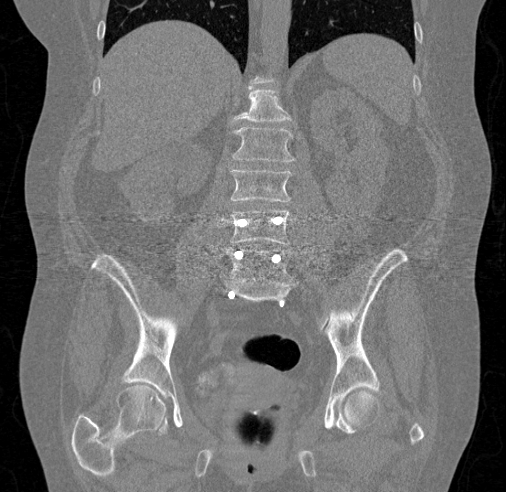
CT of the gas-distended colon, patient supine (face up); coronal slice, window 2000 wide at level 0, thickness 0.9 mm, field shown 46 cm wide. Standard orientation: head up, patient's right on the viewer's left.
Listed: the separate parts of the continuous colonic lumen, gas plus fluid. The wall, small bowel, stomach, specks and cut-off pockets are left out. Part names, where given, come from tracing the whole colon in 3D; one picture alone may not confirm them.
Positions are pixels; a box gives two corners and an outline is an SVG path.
2 separate pieces of colon lumen.
Rectum, near the midline, at outline M253 417L256 418L260 423L259 425L261 428L263 426L269 427L268 430L270 431L266 438L261 440L260 436L262 435L259 433L252 436L251 440L248 437V435L245 436L243 431V425L245 424L244 421L248 420V418Z: 1.4 cm wide, gas only. Sigmoid colon near the rectum, near the midline, at x1=245 y1=335 x2=299 y2=370: 2.6 cm wide, gas-filled, no fluid.